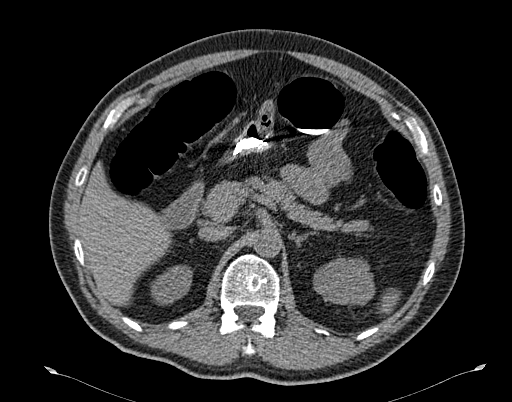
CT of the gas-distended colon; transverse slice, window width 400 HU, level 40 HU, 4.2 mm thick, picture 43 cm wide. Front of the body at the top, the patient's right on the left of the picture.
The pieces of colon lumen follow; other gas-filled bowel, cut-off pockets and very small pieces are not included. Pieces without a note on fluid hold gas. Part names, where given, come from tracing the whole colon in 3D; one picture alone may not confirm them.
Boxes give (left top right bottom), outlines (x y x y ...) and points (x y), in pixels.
The fluid lies against the back wall of the bowel, so the patient is supine (face up).
The slice lies about 15 cm above the top of the iliac crests. The open lumen of the colon shows in 3 places.
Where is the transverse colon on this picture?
Transverse colon running into the right colic (hepatic) flexure, on the patient's right, outline (211 73 224 75 233 85 234 98 229 110 217 121 213 118 212 124 194 139 179 137 185 148 174 149 176 157 163 171 154 172 143 160 150 174 145 185 133 191 118 186 112 172 114 160 132 132 173 89 184 82 193 85 196 78), 4.3 cm wide; on the patient's left, (279 78 342 133), 4.2 cm wide, fluid fills about 5%, contrast-tagged, about 1040 HU, up to 5 mm deep, fluid at (300 128 326 133).
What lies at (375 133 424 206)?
Descending colon, 3.2 cm wide.